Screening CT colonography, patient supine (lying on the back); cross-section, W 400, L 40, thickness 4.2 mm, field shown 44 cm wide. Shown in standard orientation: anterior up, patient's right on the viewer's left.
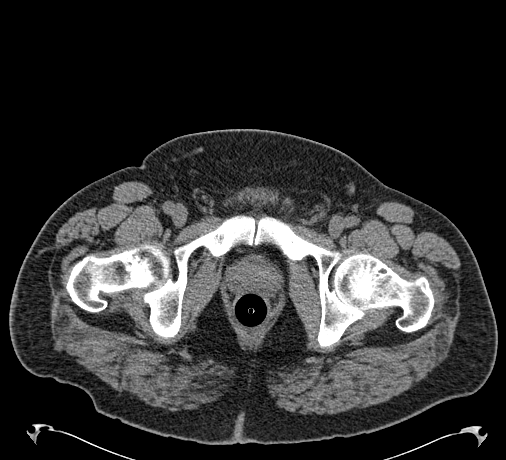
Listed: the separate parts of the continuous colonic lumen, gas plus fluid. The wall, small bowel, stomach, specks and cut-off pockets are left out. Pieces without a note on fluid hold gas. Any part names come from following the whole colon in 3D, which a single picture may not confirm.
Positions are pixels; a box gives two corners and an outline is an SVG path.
Level: about 17 cm below the iliac crests. Colon lumen: one piece.
| Part | Side | Place | Width |
| --- | --- | --- | --- |
| rectum | near the midline | x1=236 y1=296 x2=265 y2=324 | 2.3 cm |